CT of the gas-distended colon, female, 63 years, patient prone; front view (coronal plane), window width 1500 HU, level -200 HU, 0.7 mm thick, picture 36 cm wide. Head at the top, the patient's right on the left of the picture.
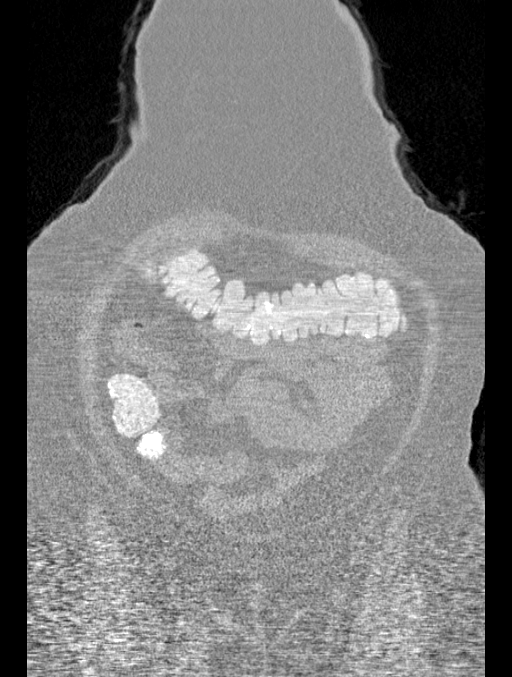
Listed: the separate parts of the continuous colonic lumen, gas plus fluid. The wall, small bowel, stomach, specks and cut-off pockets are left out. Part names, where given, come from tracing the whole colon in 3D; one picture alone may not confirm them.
Boxes give (left top right bottom), outlines (x y x y ...) and points (x y), in pixels.
2 separate pieces of colon lumen.
| Part | Side | Place | Width | Content |
| --- | --- | --- | --- | --- |
| cecum | on the patient's right | outline (114 374 149 378 147 381 158 388 156 394 163 400 159 408 159 427 167 432 167 453 152 459 142 456 135 449 140 435 125 436 116 430 111 416 114 403 106 388 107 379) | 3.4 cm | filled with fluid, tagged bright, near 430 HU |
| transverse colon | across the midline | outline (187 253 207 257 207 263 214 266 220 278 217 289 231 280 240 280 245 295 250 297 261 291 281 293 295 284 312 282 320 286 326 280 358 273 389 280 398 293 407 328 388 335 375 331 370 335 348 334 344 328 340 335 314 332 292 340 238 338 228 330 213 328 213 312 202 318 193 317 182 304 165 294 166 286 159 276 142 276 144 268 162 265) | 4.1 cm | filled with fluid, tagged (350 HU) |